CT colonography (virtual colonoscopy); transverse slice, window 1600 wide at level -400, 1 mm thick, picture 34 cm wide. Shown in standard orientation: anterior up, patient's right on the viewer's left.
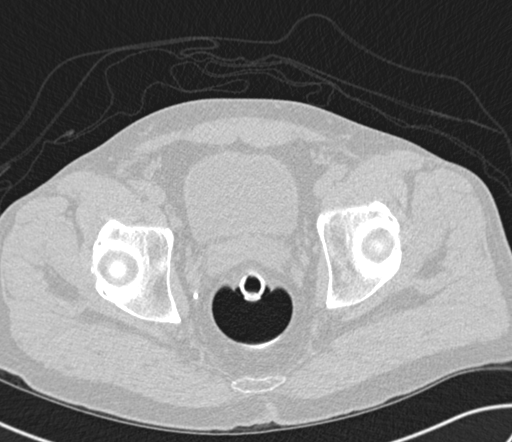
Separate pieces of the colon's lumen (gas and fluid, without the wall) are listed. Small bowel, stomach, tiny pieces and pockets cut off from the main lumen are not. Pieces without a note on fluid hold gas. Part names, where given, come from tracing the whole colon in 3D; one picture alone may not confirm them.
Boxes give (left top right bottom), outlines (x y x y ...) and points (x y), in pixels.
Position: supine, as the fluid layers on the back side.
Height: about 13 cm below the top of the iliac crests. The open lumen of the colon shows in one place.
1. Rectum, near the midline: (213 287 291 348); 3.0 cm wide; about 5% fluid, contrast-tagged, about 340 HU, fluid at (243 336 277 348).
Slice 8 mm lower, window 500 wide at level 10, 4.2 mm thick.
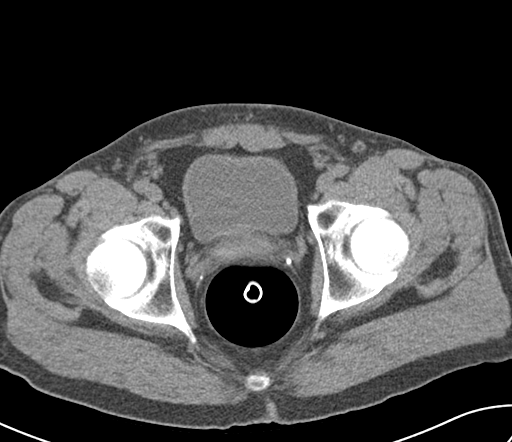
Colon lumen: one piece.
1. Rectum, near the midline: (207 269 296 344) (without the non-lumen island at outline (257 276 259 277 258 279 263 287 264 295 259 303 252 306 242 298 241 293 244 287 245 280 248 277)); 2.7 cm wide; gas, with bright residue at its wall.
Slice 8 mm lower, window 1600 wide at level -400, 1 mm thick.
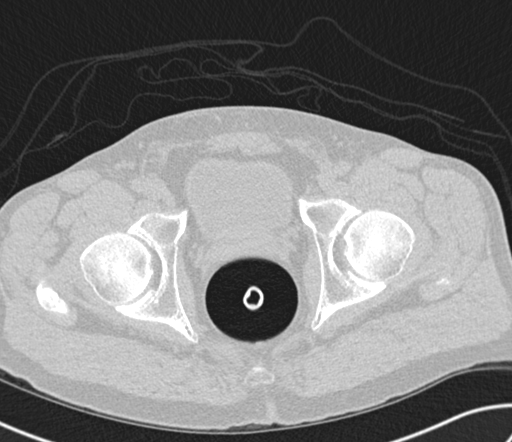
Colon lumen: one piece.
1. Rectum, near the midline: (206 259 296 340) (without the non-lumen island at outline (251 284 258 286 264 294 263 304 255 311 248 310 242 303 242 296)); 2.5 cm wide; gas-filled; some tagged residue lies along the wall.